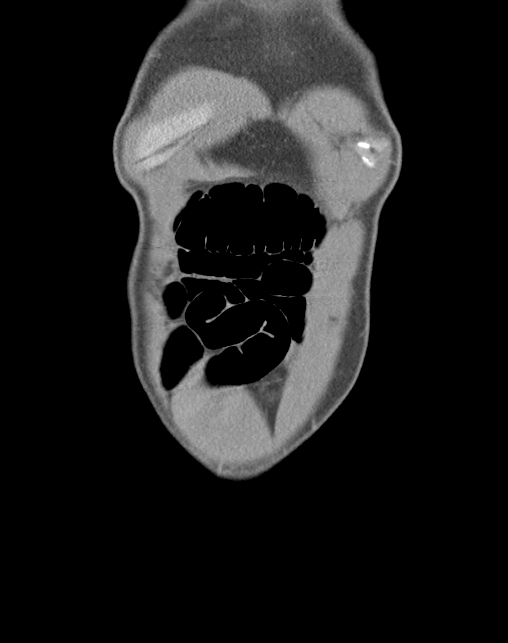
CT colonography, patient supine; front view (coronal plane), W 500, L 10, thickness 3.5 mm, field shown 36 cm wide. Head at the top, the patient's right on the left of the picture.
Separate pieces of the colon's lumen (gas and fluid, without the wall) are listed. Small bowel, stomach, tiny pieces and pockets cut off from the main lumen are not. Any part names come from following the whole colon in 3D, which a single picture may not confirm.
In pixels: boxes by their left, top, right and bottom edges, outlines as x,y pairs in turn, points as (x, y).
Colon lumen: 2 pieces.
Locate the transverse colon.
Across the midline, (l=177, t=186, r=321, b=254), 3.5 cm wide, gas-filled, no fluid.
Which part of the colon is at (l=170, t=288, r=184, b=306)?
Cecum, 0.9 cm wide, gas only.